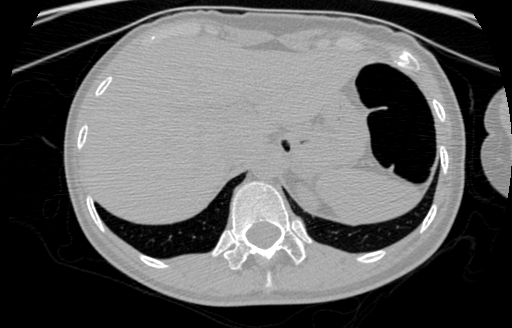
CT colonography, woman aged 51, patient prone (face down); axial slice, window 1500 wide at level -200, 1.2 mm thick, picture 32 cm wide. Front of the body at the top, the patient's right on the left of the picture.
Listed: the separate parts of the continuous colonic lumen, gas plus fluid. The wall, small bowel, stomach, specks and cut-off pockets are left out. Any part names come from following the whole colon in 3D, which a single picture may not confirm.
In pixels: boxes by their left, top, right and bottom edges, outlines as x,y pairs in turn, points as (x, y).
Height: about 15 cm above the iliac crests. The open lumen of the colon shows in one place.
1. Splenic flexure, on the patient's left: (l=356, t=64, r=435, b=182); 3.8 cm wide; filled with gas.